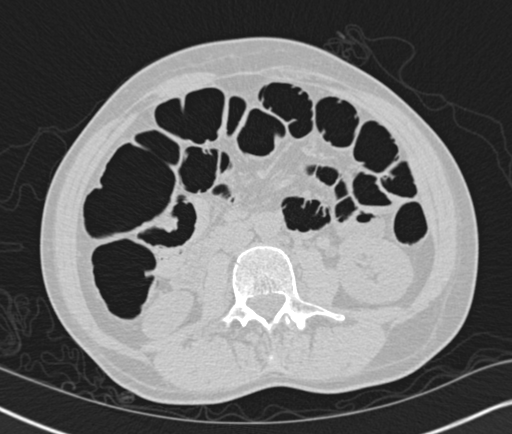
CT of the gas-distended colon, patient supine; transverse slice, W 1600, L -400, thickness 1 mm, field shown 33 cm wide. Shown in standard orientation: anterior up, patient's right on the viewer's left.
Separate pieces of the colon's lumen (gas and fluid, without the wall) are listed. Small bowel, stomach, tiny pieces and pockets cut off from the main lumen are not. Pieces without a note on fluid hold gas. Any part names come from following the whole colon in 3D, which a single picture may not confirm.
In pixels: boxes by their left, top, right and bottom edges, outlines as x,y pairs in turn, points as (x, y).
The slice lies about 5 cm above the iliac crests. The open lumen of the colon shows in 6 places.
1. Loop of colon, on the patient's right: outline (150,131,158,132,178,147,176,162,165,163,174,177,166,205,128,230,91,235,84,216,87,196,103,187,101,178,119,148,130,144,148,150,136,136); 4.4 cm wide.
2. Loop of colon, on the patient's right: (l=92, t=239, r=155, b=317); 3.2 cm wide.
3. Loop of colon, on the patient's right: (l=155, t=88, r=223, b=143); 2.5 cm wide.
4. Loop of colon, near the midline: outline (232,97,237,97,241,99,244,102,244,109,237,121,237,124,232,132,229,134,227,126,230,99); 1.0 cm wide.
5. Loop of colon, near the midline: outline (254,109,275,118,284,128,282,135,278,132,273,133,273,147,268,153,262,155,243,151,238,142,239,134,245,126,250,112); 2.1 cm wide.
6. Loop of colon, on the patient's left: (l=394, t=202, r=426, b=242); 2.0 cm wide.